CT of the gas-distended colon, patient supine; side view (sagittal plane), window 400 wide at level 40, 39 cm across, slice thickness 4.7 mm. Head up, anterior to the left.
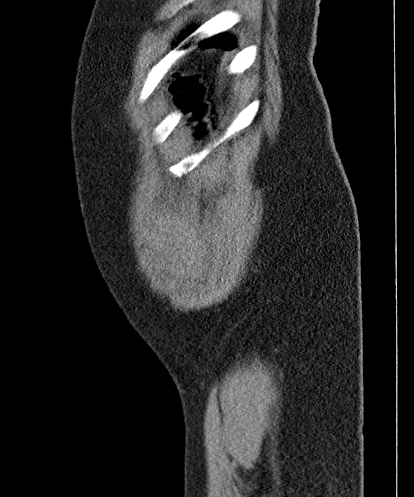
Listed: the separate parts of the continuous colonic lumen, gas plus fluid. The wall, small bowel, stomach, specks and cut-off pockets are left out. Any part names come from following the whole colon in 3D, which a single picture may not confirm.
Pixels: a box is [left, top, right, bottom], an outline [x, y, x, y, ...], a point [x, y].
The plane lies 17 cm left of the midline. 2 separate pieces of colon lumen.
Colon at [173, 81, 187, 91]: 0.8 cm wide, no fluid. Colon at [177, 89, 195, 107]: 1.4 cm wide, gas only.